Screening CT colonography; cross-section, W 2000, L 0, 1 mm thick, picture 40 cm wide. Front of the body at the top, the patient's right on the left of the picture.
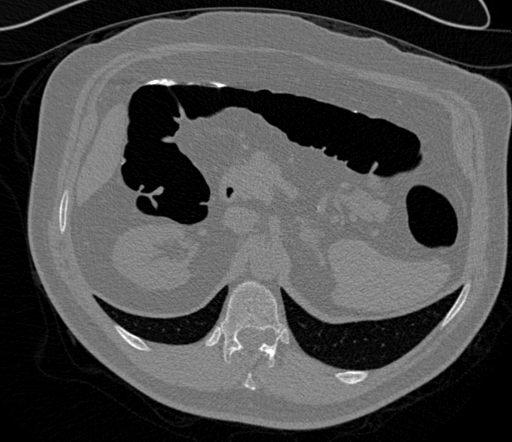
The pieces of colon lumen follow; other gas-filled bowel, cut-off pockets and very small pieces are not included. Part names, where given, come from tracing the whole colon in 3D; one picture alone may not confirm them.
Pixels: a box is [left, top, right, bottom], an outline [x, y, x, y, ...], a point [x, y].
Position: prone (face down), as the fluid layers on the front side.
Height: about 15 cm above the top of the iliac crests. The open lumen of the colon shows in 2 places.
1. Transverse colon running into the hepatic flexure, across the midline: outline [162, 79, 179, 86, 217, 82, 290, 94, 382, 119, 415, 135, 420, 159, 391, 175, 374, 173, 376, 160, 359, 172, 347, 159, 325, 153, 325, 145, 291, 140, 247, 107, 230, 105, 190, 118, 176, 97, 179, 116, 171, 117, 178, 127, 160, 140, 174, 143, 204, 179, 208, 199, 198, 204, 207, 212, 191, 223, 146, 213, 137, 206, 138, 197, 147, 197, 156, 210, 153, 196, 165, 188, 145, 192, 141, 183, 135, 190, 121, 169, 132, 96, 148, 81]; 3.7 cm wide; under 5% fluid, tagged (840 HU), up to 8 mm deep, fluid at [146, 79, 178, 88] and [208, 82, 228, 89].
2. Descending colon, on the patient's left: [407, 186, 456, 247]; 3.7 cm wide; filled with gas.